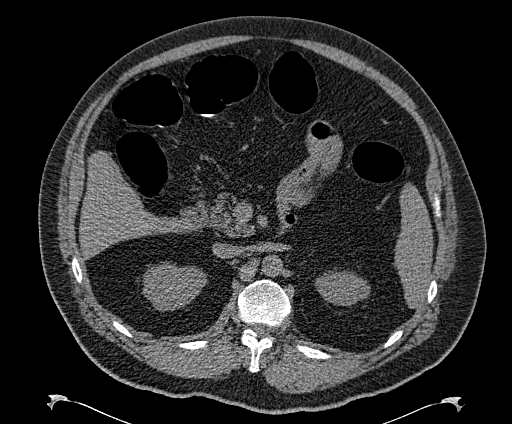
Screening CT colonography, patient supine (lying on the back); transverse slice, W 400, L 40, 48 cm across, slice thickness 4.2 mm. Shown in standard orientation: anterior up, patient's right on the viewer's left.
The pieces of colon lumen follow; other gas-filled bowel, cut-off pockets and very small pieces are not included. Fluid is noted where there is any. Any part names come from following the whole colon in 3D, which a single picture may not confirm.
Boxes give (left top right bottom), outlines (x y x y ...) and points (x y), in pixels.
Level: about 13 cm above the iliac crests. Colon lumen: 5 pieces.
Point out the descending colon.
On the patient's left, (354 143 401 181), 3.5 cm wide.
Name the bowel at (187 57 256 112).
Transverse colon, 3.9 cm wide, gas, with bright residue at its wall.
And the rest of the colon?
Transverse colon, on the patient's right, (114 76 181 124), 3.8 cm wide.
Hepatic flexure, on the patient's right, (117 133 165 184), 3.5 cm wide.
Transverse colon, on the patient's left, (270 53 315 111), 4.1 cm wide.